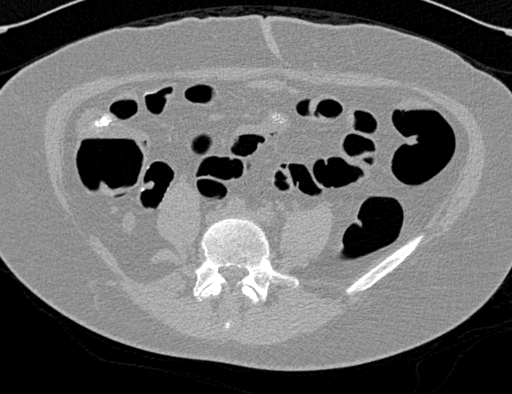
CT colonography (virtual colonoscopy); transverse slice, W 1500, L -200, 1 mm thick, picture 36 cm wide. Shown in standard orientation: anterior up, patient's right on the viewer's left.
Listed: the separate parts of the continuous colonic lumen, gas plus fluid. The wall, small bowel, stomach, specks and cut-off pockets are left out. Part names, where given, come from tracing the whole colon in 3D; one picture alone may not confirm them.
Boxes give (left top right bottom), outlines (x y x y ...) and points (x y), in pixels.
The fluid lies against the front wall of the bowel, so the patient is prone.
Level: at the top of the iliac crests. 4 separate pieces of colon lumen.
Cecum, on the patient's right, at (77 113 142 189): 3.9 cm wide, 30% of it is fluid, up to 20 mm deep, fluid at (78 113 138 140). Sigmoid colon, near the midline, at (193 136 208 152): 1.0 cm wide, no fluid. Descending colon near the sigmoid colon, on the patient's left, at (343 197 402 257): 2.8 cm wide, filled with gas. Sigmoid colon near the descending colon, on the patient's left, at (392 100 454 184): 2.7 cm wide, about 10% fluid, untagged (10 HU), up to 8 mm deep, fluid at (395 100 431 111).